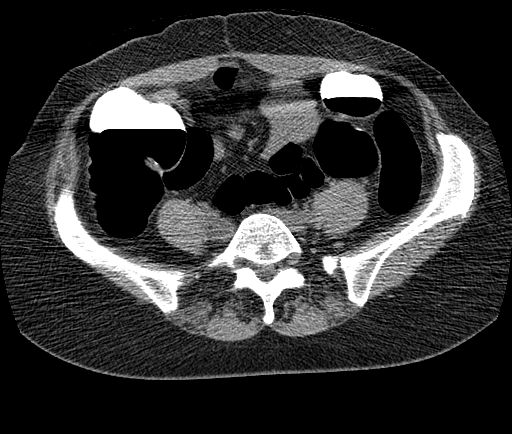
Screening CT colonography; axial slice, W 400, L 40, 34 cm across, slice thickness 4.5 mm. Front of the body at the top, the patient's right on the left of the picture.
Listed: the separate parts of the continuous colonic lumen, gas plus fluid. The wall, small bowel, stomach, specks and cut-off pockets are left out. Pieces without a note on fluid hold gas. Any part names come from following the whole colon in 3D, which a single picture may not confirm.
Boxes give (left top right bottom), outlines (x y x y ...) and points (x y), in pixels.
The fluid lies against the front wall of the bowel, so the patient is prone (face down).
Height: about 2 cm below the iliac crests. The open lumen of the colon shows in 4 places.
1. Stretch from the ascending colon to the cecum, on the patient's right: (91 89 184 235); 4.1 cm wide; fluid fills about 30%, contrast-tagged, about 1090 HU, up to 30 mm deep, fluid at (97 89 183 133).
2. Transverse colon, on the patient's left: (315 124 375 175); 3.2 cm wide.
3. Transverse colon, on the patient's left: (323 72 380 114); 2.6 cm wide; 70% of it is fluid, tagged bright, near 1200 HU, up to 20 mm deep, fluid at (323 72 380 100).
4. Sigmoid-descending junction, on the patient's left: (375 113 420 211); 2.6 cm wide.